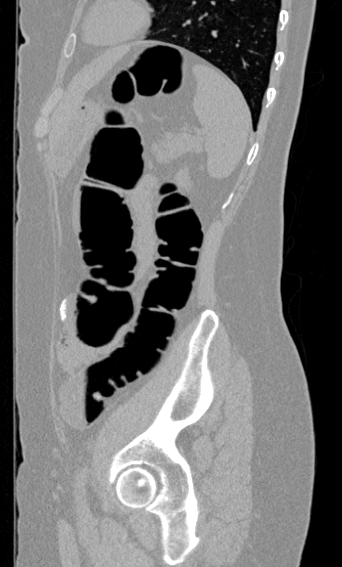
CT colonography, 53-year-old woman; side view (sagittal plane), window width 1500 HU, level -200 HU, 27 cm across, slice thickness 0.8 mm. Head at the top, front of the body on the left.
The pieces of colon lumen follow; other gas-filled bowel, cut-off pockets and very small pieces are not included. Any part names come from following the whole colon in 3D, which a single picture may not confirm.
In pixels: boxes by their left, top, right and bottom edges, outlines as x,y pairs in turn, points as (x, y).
The fluid lies against the anterior wall of the bowel, so the patient is prone (lying on the front).
The plane lies 8 cm left of the midline. 10 separate pieces of colon lumen.
| Part | Place | Width | Content |
| --- | --- | --- | --- |
| stretch from the sigmoid colon to the descending colon | outline (159,259,194,269,183,306,169,310,157,304,146,308,169,314,174,320,164,348,155,349,159,356,145,373,137,369,131,381,121,374,122,386,108,378,107,383,114,389,110,395,92,392,94,400,102,401,94,419,87,424,69,424,60,409,73,401,61,396,61,388,70,383,77,370,88,368,125,346,127,334,133,334,139,323,150,282,160,275,157,271,167,269,155,264) | 2.8 cm | about 20% fluid, not tagged, about 20 HU, up to 23 mm deep, fluid at (l=60, t=368, r=88, b=424) |
| transverse colon | outline (87,280,97,282,110,292,127,292,132,304,129,318,119,326,109,341,97,346,90,345,71,333,61,321,60,315,60,306,65,298,79,297,90,305,98,300,95,294,82,291,84,281) | 3.2 cm | fluid fills about 20%, up to 15 mm deep, fluid at (l=60, t=298, r=78, b=334) |
| transverse colon | (l=71, t=182, r=135, b=287) | 4.2 cm | 10% of it is fluid, untagged (10 HU), up to 10 mm deep, fluid at (l=71, t=182, r=83, b=233) |
| transverse colon | (l=86, t=128, r=142, b=188) | 3.9 cm | no fluid |
| transverse colon near the left colic (splenic) flexure | (l=106, t=112, r=122, b=124) | 0.9 cm | gas-filled, no fluid |
| left colic (splenic) flexure running into the transverse colon | (l=112, t=72, r=133, b=102) | 1.7 cm | no fluid |
| left colic (splenic) flexure | (l=129, t=46, r=181, b=95) | 2.6 cm | gas only |
| descending colon | (l=156, t=209, r=202, b=264) | 2.8 cm | no fluid |
| descending colon | outline (173,193,182,195,187,201,181,206,159,211,159,207,162,201) | 1.1 cm | filled with gas |
| descending colon | (l=160, t=184, r=175, b=193) | 0.7 cm | gas only |